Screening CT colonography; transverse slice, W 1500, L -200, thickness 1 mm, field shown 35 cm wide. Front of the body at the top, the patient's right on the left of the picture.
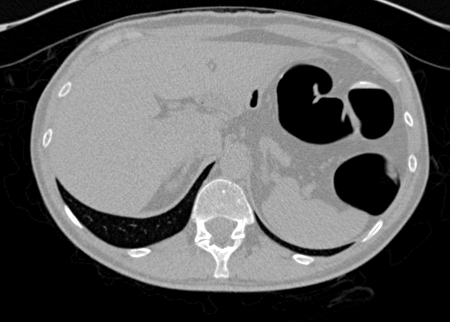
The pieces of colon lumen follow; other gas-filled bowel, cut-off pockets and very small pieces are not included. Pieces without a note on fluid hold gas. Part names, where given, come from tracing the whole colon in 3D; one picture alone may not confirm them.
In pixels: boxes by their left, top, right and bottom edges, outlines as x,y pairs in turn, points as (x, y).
Position: prone, as the fluid layers on the front side.
The slice lies about 16 cm above the top of the iliac crests. 3 separate pieces of colon lumen.
1. Transverse colon, on the patient's left: (l=277, t=65, r=352, b=143); 3.2 cm wide.
2. Descending colon near the splenic flexure, on the patient's left: (l=334, t=154, r=398, b=214); 3.9 cm wide.
3. Transverse colon near the splenic flexure, on the patient's left: (l=349, t=82, r=392, b=138); 2.9 cm wide; fluid fills about 10%, contrast-tagged, about 280 HU, up to 6 mm deep, fluid at (l=352, t=82, r=378, b=89).